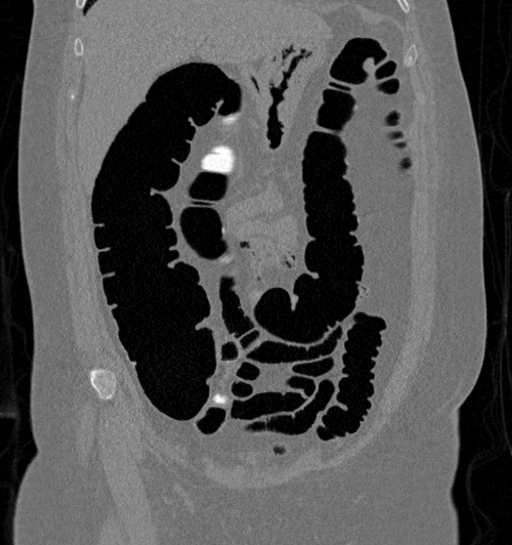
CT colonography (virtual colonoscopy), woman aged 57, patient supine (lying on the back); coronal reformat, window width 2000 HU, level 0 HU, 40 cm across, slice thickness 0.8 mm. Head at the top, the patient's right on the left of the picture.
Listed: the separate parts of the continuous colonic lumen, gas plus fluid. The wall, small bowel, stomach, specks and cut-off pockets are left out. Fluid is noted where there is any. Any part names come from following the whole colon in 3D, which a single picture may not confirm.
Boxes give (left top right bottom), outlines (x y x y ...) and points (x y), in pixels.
The open lumen of the colon shows in 10 places.
| Part | Side | Place | Width | Content |
| --- | --- | --- | --- | --- |
| stretch from the hepatic flexure to the cecum | on the patient's right | outline (191 62 216 66 237 84 240 98 238 109 223 115 221 97 201 125 189 116 194 132 184 140 188 153 181 162 170 159 178 165 176 181 166 190 149 188 171 213 164 227 176 238 168 250 178 254 166 265 192 266 209 305 208 315 194 325 196 331 210 330 213 341 215 366 204 381 208 394 192 417 176 419 151 402 137 362 120 339 112 311 118 304 108 303 103 284 116 272 102 274 100 268 99 253 111 248 96 245 95 227 105 223 94 222 92 197 110 146 151 86) | 6.4 cm | gas, with bright residue at its wall |
| transverse colon | on the patient's right | (181 207 225 258) | 3.0 cm | gas |
| transverse colon | on the patient's right | (190 172 225 200) | 2.1 cm | gas |
| transverse colon near the hepatic flexure | near the midline | (202 144 235 172) | 2.0 cm | fluid for the most part |
| transverse colon | on the patient's left | outline (312 132 337 136 343 145 345 170 341 177 350 186 354 206 351 213 356 219 355 228 348 234 356 240 352 245 360 246 363 261 360 279 354 282 357 294 352 309 340 321 328 324 317 339 301 342 282 338 263 327 256 319 255 307 263 294 280 288 287 293 293 311 299 300 294 292 298 278 303 274 314 280 320 277 305 261 307 245 316 239 307 225 307 184 302 162) | 3.6 cm | gas |
| sigmoid colon near the descending colon | on the patient's left | outline (359 312 381 319 385 326 378 331 380 345 375 346 377 353 370 357 374 362 369 370 373 377 368 380 373 391 366 397 370 406 365 409 366 414 361 416 363 419 358 421 354 431 346 430 343 435 333 433 332 437 324 440 317 430 319 427 327 428 323 416 332 407 348 410 346 404 338 401 337 395 340 381 349 376 342 371 346 366 343 361 347 352 345 342) | 2.3 cm | gas |
| transverse colon near the splenic flexure | on the patient's left | (318 89 353 129) | 2.2 cm | gas |
| splenic flexure | on the patient's left | outline (356 38 375 41 385 52 385 55 376 64 375 58 371 55 361 62 361 69 366 75 361 82 353 83 333 77 330 71 334 61 345 45) | 2.2 cm | gas |
| splenic flexure | on the patient's left | (376 61 395 78) | 0.9 cm | gas |
| descending colon near the splenic flexure | on the patient's left | (380 79 398 93) | 1.0 cm | gas |